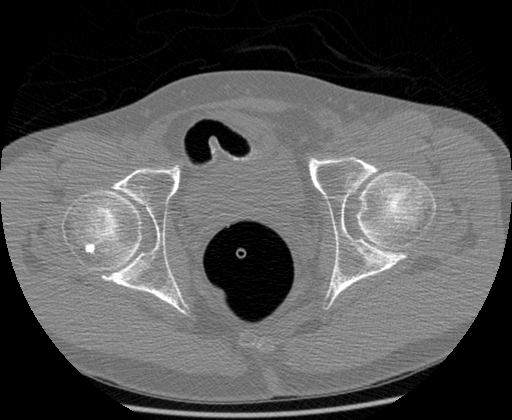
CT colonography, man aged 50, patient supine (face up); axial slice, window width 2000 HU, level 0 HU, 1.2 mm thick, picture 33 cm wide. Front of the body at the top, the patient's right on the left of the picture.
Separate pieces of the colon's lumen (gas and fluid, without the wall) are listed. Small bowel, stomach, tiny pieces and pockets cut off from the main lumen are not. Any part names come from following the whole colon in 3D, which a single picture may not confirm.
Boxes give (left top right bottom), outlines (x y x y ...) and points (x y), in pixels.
Height: about 16 cm below the iliac crests. Colon lumen: one piece.
Rectum, near the midline, at (204 222 293 321): 5.0 cm wide, gas-filled, no fluid.